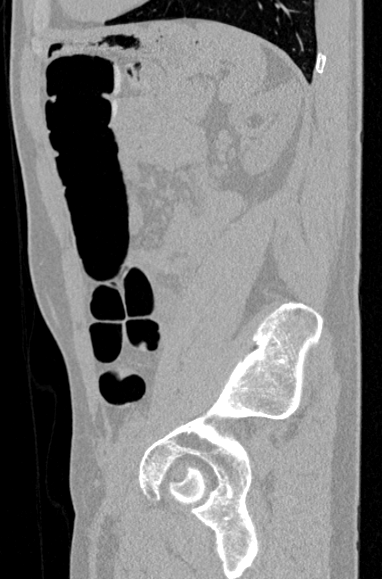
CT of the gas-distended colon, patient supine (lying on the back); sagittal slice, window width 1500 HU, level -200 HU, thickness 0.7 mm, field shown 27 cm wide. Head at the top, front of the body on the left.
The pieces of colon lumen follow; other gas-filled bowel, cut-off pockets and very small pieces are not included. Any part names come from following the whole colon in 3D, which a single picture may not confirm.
Pixels: a box is [left, top, right, bottom], an outline [x, y, x, y, ...], a point [x, y].
The plane lies 6 cm left of the midline. 2 separate pieces of colon lumen.
Transverse colon near the splenic flexure at [46, 55, 128, 280]: 4.2 cm wide, under 5% fluid, tagged bright, near 230 HU, up to 5 mm deep, fluid at [113, 68, 119, 90] and [109, 99, 115, 108]. Sigmoid colon at [99, 373, 144, 403]: 1.7 cm wide, gas-filled, no fluid.